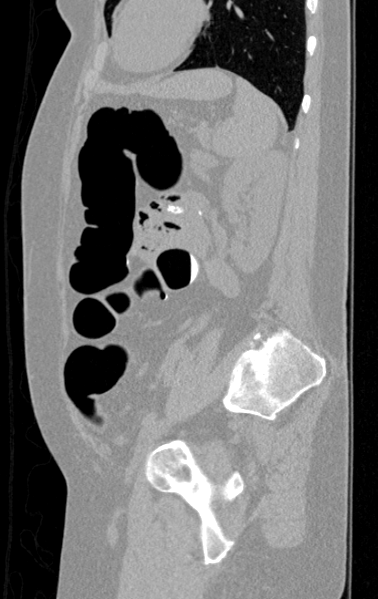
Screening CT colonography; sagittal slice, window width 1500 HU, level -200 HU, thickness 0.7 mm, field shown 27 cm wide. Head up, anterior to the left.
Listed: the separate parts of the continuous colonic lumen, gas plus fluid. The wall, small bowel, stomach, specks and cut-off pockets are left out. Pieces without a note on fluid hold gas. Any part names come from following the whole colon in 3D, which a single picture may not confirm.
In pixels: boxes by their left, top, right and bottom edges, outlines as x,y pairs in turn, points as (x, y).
Position: supine (face up), as the fluid layers on the back side.
The plane lies 7 cm left of the midline. The open lumen of the colon shows in 6 places.
1. Sigmoid colon near the descending colon: outline (84,345,99,350,115,345,123,350,126,358,122,373,110,388,86,395,93,401,93,411,89,415,79,409,71,399,66,390,64,374,65,364,71,353); 3.4 cm wide.
2. Splenic flexure running into the transverse colon: outline (104,107,114,111,124,107,128,114,153,112,172,137,181,163,176,181,158,188,141,176,137,154,122,149,130,159,134,176,132,238,125,254,127,272,113,284,86,294,70,282,71,268,79,261,75,251,81,245,84,229,98,227,85,218,89,208,82,201,79,154,88,137,90,118); 3.9 cm wide.
3. Sigmoid colon: (l=73, t=298, r=114, b=338); 2.5 cm wide.
4. Sigmoid colon: (l=107, t=293, r=128, b=312); 1.2 cm wide.
5. Sigmoid colon: outline (146,271,153,272,159,283,160,289,157,287,146,287,139,294,139,292,136,289,136,283,141,280); 1.1 cm wide.
6. Sigmoid colon: (l=157, t=249, r=198, b=288); 2.5 cm wide; about 15% fluid, tagged bright, near 820 HU, up to 7 mm deep, fluid at (l=189, t=254, r=198, b=278).